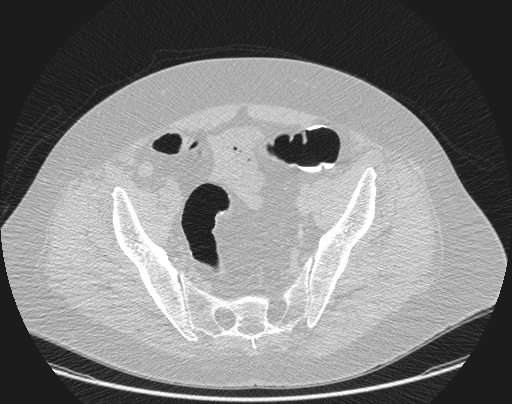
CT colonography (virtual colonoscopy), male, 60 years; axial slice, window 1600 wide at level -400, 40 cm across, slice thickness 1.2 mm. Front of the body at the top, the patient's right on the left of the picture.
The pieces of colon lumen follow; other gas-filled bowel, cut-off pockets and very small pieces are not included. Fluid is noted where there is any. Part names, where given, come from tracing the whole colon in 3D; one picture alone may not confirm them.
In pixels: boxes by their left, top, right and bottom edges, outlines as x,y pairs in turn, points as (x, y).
Position: supine (lying on the back), as the fluid layers on the back side.
Height: about 8 cm below the iliac crests. The open lumen of the colon shows in 2 places.
| Part | Side | Place | Width | Content |
| --- | --- | --- | --- | --- |
| sigmoid colon near the rectum | on the patient's right | outline (203,184,219,187,226,194,228,201,227,207,215,213,214,224,210,230,215,243,217,258,215,264,195,258,182,225,187,200,192,192) | 2.5 cm | gas |
| sigmoid colon | on the patient's left | outline (320,128,331,130,338,139,337,154,330,167,316,171,304,170,298,167,296,162,288,162,276,155,272,149,271,151,268,149,269,146,272,147,275,144,278,137,283,135,288,137,290,143,295,135,300,134,301,143,304,145,308,141,306,130,313,131) | 2.6 cm | fluid fills about 10%, contrast-tagged, about 1170 HU, up to 9 mm deep, fluid at (l=298, t=161, r=333, b=171) |